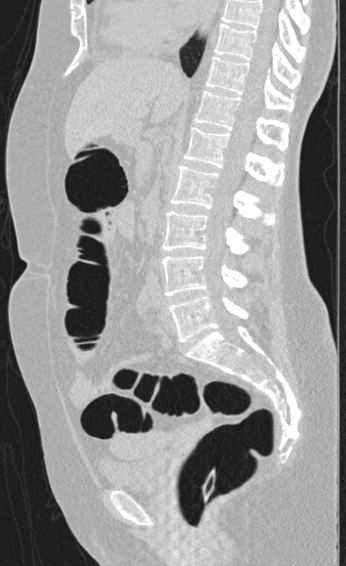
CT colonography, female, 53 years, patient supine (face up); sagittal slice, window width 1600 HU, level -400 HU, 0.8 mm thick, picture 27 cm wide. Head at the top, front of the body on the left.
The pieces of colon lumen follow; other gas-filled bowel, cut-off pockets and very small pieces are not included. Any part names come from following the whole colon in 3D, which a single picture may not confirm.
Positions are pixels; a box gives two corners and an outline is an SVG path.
The plane lies in the midline. 9 separate pieces of colon lumen.
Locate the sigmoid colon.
x1=81 y1=394 x2=151 y2=438, 2.3 cm wide, gas-filled, no fluid; x1=114 y1=369 x2=136 y2=388, 1.4 cm wide, gas only; outline M144 374L158 378L153 387L150 398L147 401L143 400L134 393L136 387Z, 1.3 cm wide, gas only; x1=152 y1=374 x2=199 y2=415, 2.6 cm wide, no fluid; x1=204 y1=382 x2=249 y2=414, 2.2 cm wide, no fluid.
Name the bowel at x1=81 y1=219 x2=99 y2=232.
Transverse colon, 1.1 cm wide, gas only.
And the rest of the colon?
Transverse colon, x1=65 y1=148 x2=127 y2=212, 4.0 cm wide, filled with gas.
Transverse colon, x1=65 y1=236 x2=108 y2=341, 3.1 cm wide, gas-filled, no fluid.
Rectum near the sigmoid colon, outline M262 409L271 416L269 453L262 454L250 447L248 452L255 460L252 474L238 486L208 501L215 490L217 475L213 466L200 486L203 508L199 519L196 524L189 523L179 501L178 486L185 463L208 433L225 425H238Z, 3.4 cm wide, gas-filled, no fluid.